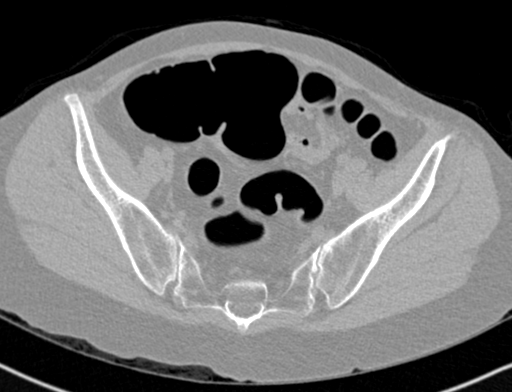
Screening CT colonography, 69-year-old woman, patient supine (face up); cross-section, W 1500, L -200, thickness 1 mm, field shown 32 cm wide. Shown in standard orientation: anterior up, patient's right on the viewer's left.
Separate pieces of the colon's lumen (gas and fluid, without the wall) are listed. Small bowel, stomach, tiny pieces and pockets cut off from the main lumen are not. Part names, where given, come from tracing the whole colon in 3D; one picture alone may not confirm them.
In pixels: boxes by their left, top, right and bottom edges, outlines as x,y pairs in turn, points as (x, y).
Level: about 7 cm below the iliac crests. 8 separate pieces of colon lumen.
1. Stretch from the ascending colon to the cecum, near the midline: (l=124, t=51, r=297, b=159); 4.7 cm wide; no fluid.
2. Sigmoid colon, on the patient's right: (l=189, t=159, r=218, b=194); 1.8 cm wide; gas-filled, no fluid.
3. Sigmoid colon near the rectum, near the midline: (l=206, t=213, r=262, b=243); 1.8 cm wide; no fluid.
4. Sigmoid colon, near the midline: outline (280,171,299,176,313,188,321,202,320,212,316,216,307,219,304,218,305,210,302,207,288,209,283,207,283,195,280,192,276,192,273,196,276,209,270,214,242,201,242,188,247,183,265,174); 1.9 cm wide; gas only.
5. Sigmoid colon, on the patient's left: (l=302, t=73, r=334, b=101); 1.6 cm wide; gas-filled, no fluid.
6. Sigmoid colon, on the patient's left: (l=342, t=100, r=362, b=121); 1.1 cm wide; gas only.
7. Sigmoid colon, on the patient's left: (l=358, t=115, r=379, b=137); 1.1 cm wide; filled with gas.
8. Sigmoid colon, on the patient's left: (l=372, t=132, r=395, b=159); 1.4 cm wide; no fluid.